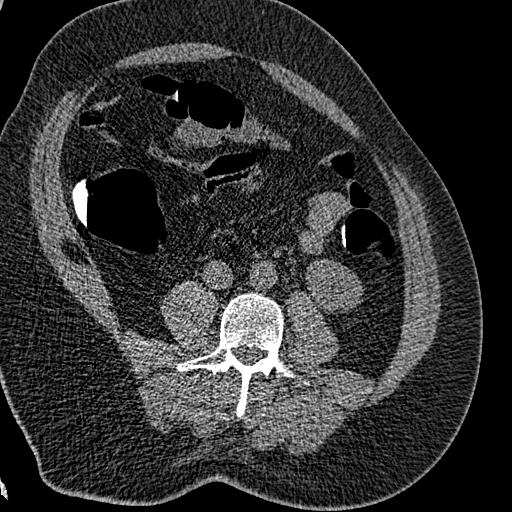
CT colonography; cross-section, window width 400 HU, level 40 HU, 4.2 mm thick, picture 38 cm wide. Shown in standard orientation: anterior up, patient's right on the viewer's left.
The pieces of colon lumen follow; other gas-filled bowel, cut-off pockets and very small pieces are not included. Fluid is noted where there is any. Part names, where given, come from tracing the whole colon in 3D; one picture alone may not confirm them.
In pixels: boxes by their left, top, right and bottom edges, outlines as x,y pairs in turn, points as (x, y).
Position: in right lateral decubitus, as the fluid layers on the right side.
The slice lies about 4 cm above the iliac crests. Colon lumen: 5 pieces.
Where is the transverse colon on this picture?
On the patient's right, (l=178, t=84, r=193, b=105), 0.8 cm wide; on the patient's right, (l=190, t=84, r=232, b=126), 2.7 cm wide; near the midline, (l=232, t=102, r=242, b=124), 0.7 cm wide.
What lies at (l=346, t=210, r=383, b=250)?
Descending colon, 2.5 cm wide, gas-filled; some tagged residue lies along the wall.
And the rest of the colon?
Ascending colon, on the patient's right, (l=76, t=170, r=162, b=250), 4.7 cm wide, fluid fills about 5%, tagged bright, near 850 HU, up to 10 mm deep, fluid at (l=76, t=194, r=88, b=226).